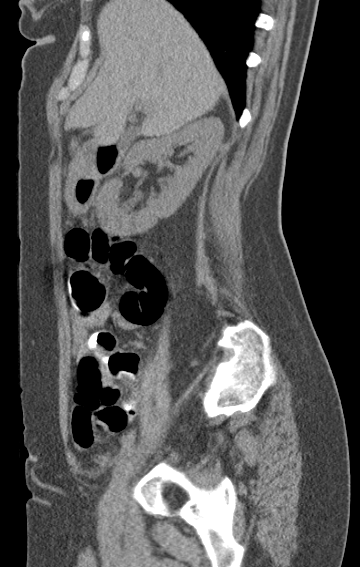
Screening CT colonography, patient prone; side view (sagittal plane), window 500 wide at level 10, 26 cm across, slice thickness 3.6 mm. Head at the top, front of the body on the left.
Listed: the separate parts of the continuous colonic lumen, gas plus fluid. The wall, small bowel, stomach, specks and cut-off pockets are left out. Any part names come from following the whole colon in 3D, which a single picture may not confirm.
Pixels: a box is [left, top, right, bottom], an outline [x, y, x, y, ...], a point [x, y].
The plane lies 7 cm right of the midline. The open lumen of the colon shows in 2 places.
1. Transverse colon: [71, 271, 103, 308]; 1.7 cm wide; gas-filled, no fluid.
2. Cecum: [102, 390, 117, 403]; 0.8 cm wide; gas only.